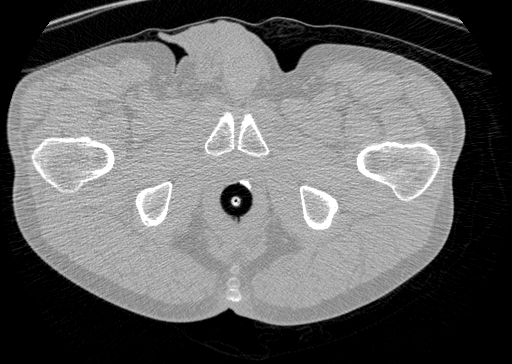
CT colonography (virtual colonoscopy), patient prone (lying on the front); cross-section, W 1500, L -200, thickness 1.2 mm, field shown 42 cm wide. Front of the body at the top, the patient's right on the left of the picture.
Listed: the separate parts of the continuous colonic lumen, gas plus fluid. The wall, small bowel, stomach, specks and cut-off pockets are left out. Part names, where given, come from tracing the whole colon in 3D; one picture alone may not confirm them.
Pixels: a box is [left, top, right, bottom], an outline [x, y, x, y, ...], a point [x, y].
Height: about 19 cm below the iliac crests. Colon lumen: one piece.
1. Rectum, near the midline: outline [236, 184, 243, 186, 248, 191, 247, 192, 250, 194, 251, 198, 248, 209, 238, 216, 230, 214, 225, 210, 221, 201, 221, 196, 224, 194, 222, 192, 230, 185]; 2.3 cm wide; gas, with bright residue at its wall.